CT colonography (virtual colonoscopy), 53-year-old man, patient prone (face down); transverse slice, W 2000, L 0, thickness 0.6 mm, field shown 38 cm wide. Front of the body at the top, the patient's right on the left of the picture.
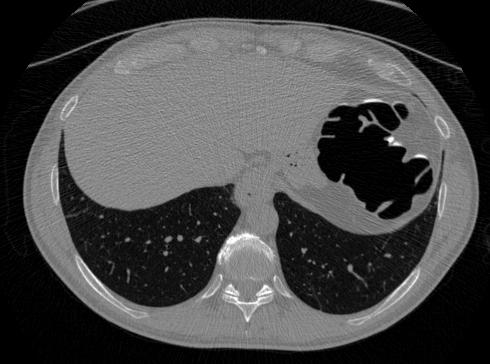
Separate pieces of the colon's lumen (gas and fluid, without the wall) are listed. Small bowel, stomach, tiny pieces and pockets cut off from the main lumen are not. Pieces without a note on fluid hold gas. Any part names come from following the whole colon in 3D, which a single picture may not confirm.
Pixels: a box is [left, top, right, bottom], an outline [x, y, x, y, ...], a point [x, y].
Height: about 20 cm above the top of the iliac crests. 2 separate pieces of colon lumen.
1. Colon, on the patient's left: outline [368, 98, 386, 101, 399, 122, 389, 129, 367, 108, 371, 120, 360, 113, 357, 131, 361, 133, 375, 125, 387, 132, 382, 139, 393, 137, 405, 150, 402, 163, 416, 154, 425, 155, 428, 164, 414, 177, 414, 186, 431, 170, 431, 181, 425, 191, 414, 193, 409, 208, 391, 218, 383, 218, 379, 213, 393, 199, 369, 210, 354, 189, 343, 182, 344, 172, 337, 181, 332, 180, 318, 161, 320, 139, 336, 136, 322, 134, 324, 124, 341, 119, 339, 115, 329, 116, 330, 113, 341, 103]; 4.4 cm wide; 5% of it is fluid, tagged (490 HU), fluid at [352, 98, 382, 106], [387, 137, 402, 147] and [413, 154, 427, 159].
2. Colon, on the patient's left: [395, 105, 407, 118]; 0.6 cm wide.